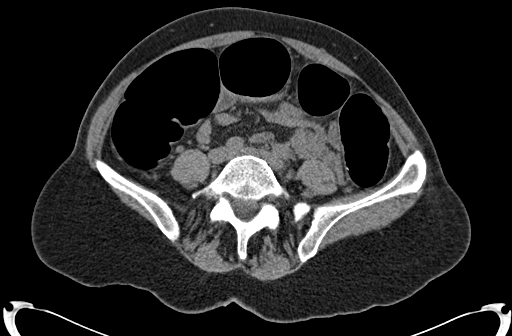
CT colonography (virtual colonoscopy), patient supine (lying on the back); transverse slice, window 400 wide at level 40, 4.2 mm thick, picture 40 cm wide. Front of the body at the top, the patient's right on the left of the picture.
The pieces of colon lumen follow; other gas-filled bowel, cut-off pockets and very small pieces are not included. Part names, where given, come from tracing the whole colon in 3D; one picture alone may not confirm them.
In pixels: boxes by their left, top, right and bottom edges, outlines as x,y pairs in turn, points as (x, y).
The slice lies about 3 cm below the top of the iliac crests. 4 separate pieces of colon lumen.
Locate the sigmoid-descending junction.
On the patient's left, (l=340, t=95, r=388, b=185), 3.5 cm wide, gas only.
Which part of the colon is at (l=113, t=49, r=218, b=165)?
Ascending colon near the cecum, 5.1 cm wide, gas only.
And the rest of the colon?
Transverse colon, near the midline, (l=220, t=39, r=289, b=95), 4.4 cm wide, no fluid.
Transverse colon, on the patient's left, (l=299, t=65, r=348, b=114), 3.4 cm wide, gas only.
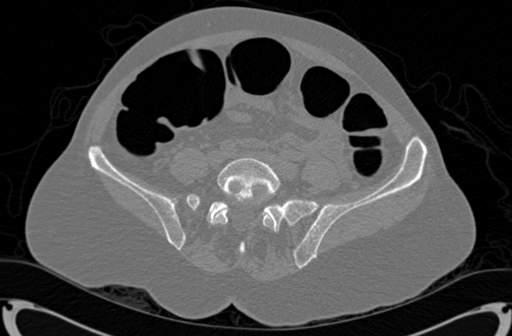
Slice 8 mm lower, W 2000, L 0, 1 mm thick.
6 separate pieces of colon lumen.
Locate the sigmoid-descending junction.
On the patient's left, (l=343, t=94, r=386, b=130), 2.5 cm wide, gas only; on the patient's left, (l=350, t=136, r=379, b=147), 0.8 cm wide, filled with gas; on the patient's left, (l=354, t=150, r=380, b=175), 1.8 cm wide, gas only.
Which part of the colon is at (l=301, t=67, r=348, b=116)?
Transverse colon, 3.3 cm wide, filled with gas.
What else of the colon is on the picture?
Ascending colon near the cecum, on the patient's right, outline (184,50,192,64,204,72,199,50,211,51,219,59,224,77,219,111,193,126,175,126,161,115,155,121,170,130,172,137,155,141,148,154,131,152,117,135,118,115,129,109,122,102,124,92,160,58), 4.7 cm wide, gas-filled, no fluid.
Transverse colon, near the midline, (l=226, t=38, r=289, b=94), 4.0 cm wide, no fluid.
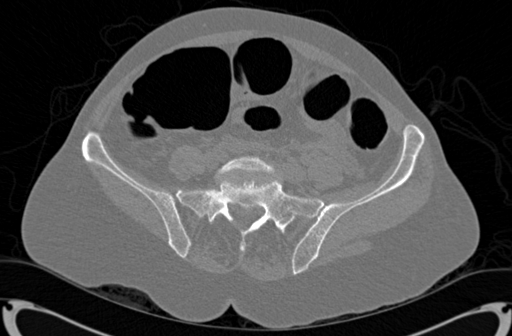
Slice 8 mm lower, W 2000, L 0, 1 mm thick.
The open lumen of the colon shows in 4 places.
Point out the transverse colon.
Near the midline, (l=234, t=38, r=291, b=94), 3.7 cm wide, no fluid; on the patient's left, (l=304, t=75, r=349, b=119), 2.5 cm wide, gas only.
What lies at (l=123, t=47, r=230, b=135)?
Cecum near the ascending colon, 6.0 cm wide, filled with gas.
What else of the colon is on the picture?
Sigmoid-descending junction, on the patient's left, (l=351, t=99, r=386, b=147), 2.5 cm wide, gas-filled, no fluid.